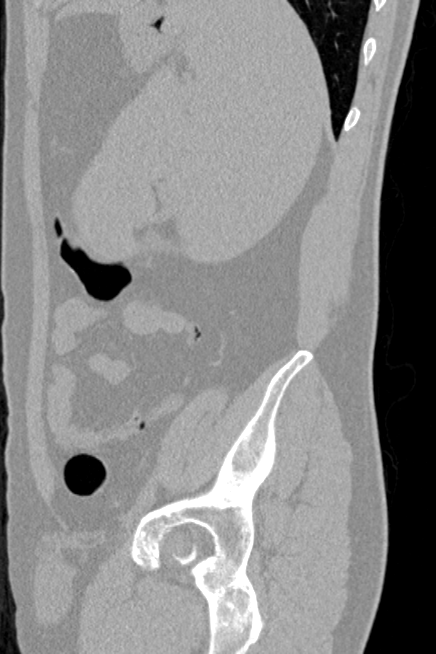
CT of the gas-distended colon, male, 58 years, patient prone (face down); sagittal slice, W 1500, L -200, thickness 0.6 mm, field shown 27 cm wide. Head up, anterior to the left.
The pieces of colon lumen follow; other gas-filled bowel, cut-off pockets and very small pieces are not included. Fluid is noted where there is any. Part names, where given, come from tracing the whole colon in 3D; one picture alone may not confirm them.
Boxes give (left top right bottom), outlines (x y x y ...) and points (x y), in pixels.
The plane lies 7 cm left of the midline. 2 separate pieces of colon lumen.
1. Colonic loop: outline (64 240 71 250 82 251 93 263 105 266 106 264 109 266 116 264 124 267 128 271 130 280 110 299 99 299 88 293 77 272 61 255 61 246); 2.1 cm wide.
2. Colonic loop: (65 455 104 495); 2.3 cm wide.